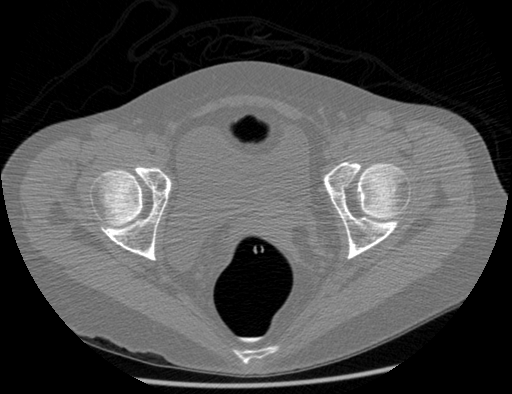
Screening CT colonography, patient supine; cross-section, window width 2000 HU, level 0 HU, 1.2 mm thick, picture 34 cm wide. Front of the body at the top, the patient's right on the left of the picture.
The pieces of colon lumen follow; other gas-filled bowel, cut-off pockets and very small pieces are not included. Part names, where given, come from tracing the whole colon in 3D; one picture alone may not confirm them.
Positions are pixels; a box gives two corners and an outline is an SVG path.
Height: about 12 cm below the top of the iliac crests. 2 separate pieces of colon lumen.
1. Rectum, near the midline: x1=214 y1=237 x2=291 y2=341; 4.4 cm wide; under 5% fluid, contrast-tagged, about 720 HU, up to 4 mm deep, fluid at x1=239 y1=336 x2=261 y2=341.
2. Cecum, near the midline: x1=233 y1=116 x2=266 y2=141; 1.5 cm wide; gas only.